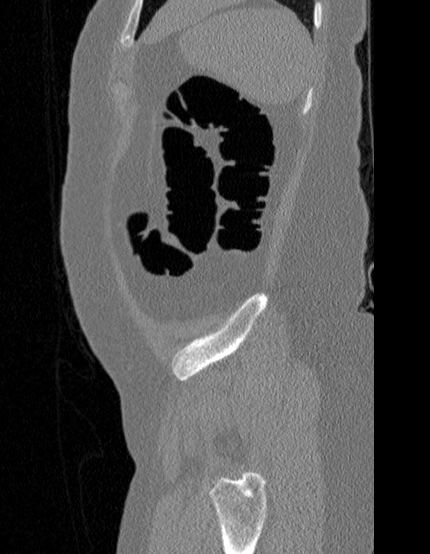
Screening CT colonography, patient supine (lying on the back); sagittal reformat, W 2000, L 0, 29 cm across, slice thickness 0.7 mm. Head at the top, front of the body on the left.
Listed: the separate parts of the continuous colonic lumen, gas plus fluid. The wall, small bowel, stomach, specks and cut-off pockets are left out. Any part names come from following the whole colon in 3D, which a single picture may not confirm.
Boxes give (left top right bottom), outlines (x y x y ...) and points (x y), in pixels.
The plane lies 11 cm left of the midline. 3 separate pieces of colon lumen.
Transverse colon at outline (136 214 146 215 145 227 136 234 141 236 141 242 148 237 151 231 156 230 160 241 187 255 191 266 178 275 170 274 167 267 163 268 164 272 161 274 148 271 143 265 141 256 134 252 128 228 129 218): 2.0 cm wide, no fluid. Transverse colon near the left colic (splenic) flexure at (163 127 216 253): 3.1 cm wide, no fluid. Descending colon running into the left colic (splenic) flexure at outline (197 76 235 90 239 101 265 115 271 129 273 158 257 173 267 177 266 194 255 197 264 205 250 219 260 236 249 250 218 242 219 230 226 228 221 217 228 209 241 209 218 188 223 168 236 164 220 151 220 133 230 129 212 121 202 127 192 116 187 124 167 106 174 91 186 112 179 88): 3.1 cm wide, no fluid.